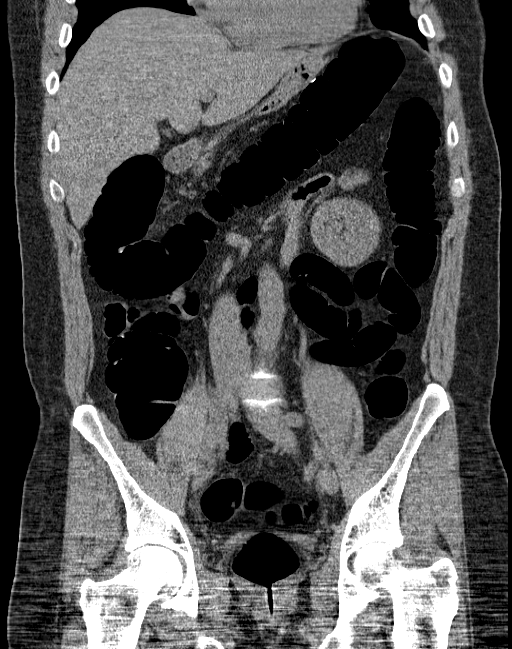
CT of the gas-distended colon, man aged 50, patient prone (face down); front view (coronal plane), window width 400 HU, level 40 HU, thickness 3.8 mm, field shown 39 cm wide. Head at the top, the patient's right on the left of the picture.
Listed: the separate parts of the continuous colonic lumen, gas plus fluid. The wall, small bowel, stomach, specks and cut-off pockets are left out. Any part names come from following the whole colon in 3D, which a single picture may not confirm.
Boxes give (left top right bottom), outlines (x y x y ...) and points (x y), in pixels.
12 separate pieces of colon lumen.
Loop of colon, on the patient's right, at outline (141 156 160 165 162 190 152 219 137 223 146 225 144 233 126 238 114 253 148 241 169 256 165 240 179 225 203 243 204 253 191 275 169 290 127 296 113 285 102 286 101 274 91 270 89 258 96 255 86 250 93 240 86 229 94 229 93 219 104 221 94 208 101 196 109 197 103 189 110 177): 3.9 cm wide, gas-filled, no fluid. Loop of colon, on the patient's right, at outline (163 314 173 319 173 333 152 328 143 331 173 341 172 345 163 344 163 349 153 356 159 360 179 350 185 360 185 375 176 398 152 396 138 400 143 405 167 405 172 409 151 435 133 436 122 419 117 400 120 391 107 384 109 367 119 371 118 363 125 357 110 358 109 351 119 338 126 340 129 333 134 333 146 318): 3.3 cm wide, no fluid. Loop of colon, on the patient's right, at outline (193 218 202 218 211 224 210 233 206 238 198 234 188 223 188 221 190 221): 1.2 cm wide, filled with gas. Loop of colon at (202 480 241 519): 1.9 cm wide, no fluid. Loop of colon, near the midline, at (206 193 229 217): 1.4 cm wide, no fluid. Loop of colon, on the patient's left, at outline (358 40 394 41 402 55 401 69 377 104 343 138 333 134 337 143 328 152 314 145 317 158 308 167 301 164 294 177 280 173 283 182 275 191 267 194 254 182 261 199 245 203 229 188 237 203 228 199 219 186 232 166 274 127 285 120 294 124 289 114 295 106 307 113 302 94 317 78 329 83 328 66 336 59 345 62 341 51): 4.0 cm wide, gas only. Rectum, near the midline, at outline (264 535 270 535 286 546 294 556 296 567 284 576 276 576 272 582 271 579 274 576 268 573 261 577 265 582 259 583 253 577 249 578 236 572 234 566 237 557 248 548 252 540): 2.9 cm wide, filled with gas. Loop of colon, near the midline, at (246 486 269 505): 1.5 cm wide, filled with gas. Loop of colon, on the patient's left, at (287 508 300 517): 0.7 cm wide, gas only. Loop of colon, on the patient's left, at (367 378 406 416): 2.8 cm wide, filled with gas. Loop of colon, on the patient's left, at (384 101 438 232): 3.3 cm wide, gas-filled, no fluid. Loop of colon, on the patient's left, at (393 228 435 282): 2.6 cm wide, gas-filled, no fluid.